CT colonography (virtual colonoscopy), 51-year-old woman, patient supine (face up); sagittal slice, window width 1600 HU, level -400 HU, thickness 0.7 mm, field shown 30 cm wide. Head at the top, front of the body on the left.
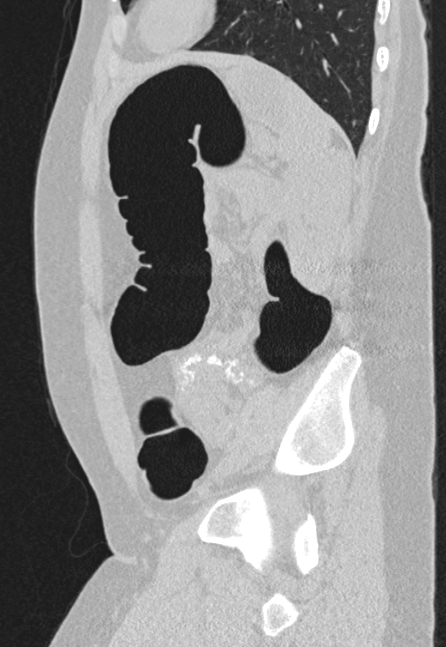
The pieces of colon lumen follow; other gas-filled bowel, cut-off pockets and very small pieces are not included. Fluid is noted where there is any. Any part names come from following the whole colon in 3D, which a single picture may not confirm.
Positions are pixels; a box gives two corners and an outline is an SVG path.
The plane lies 7 cm left of the midline. The open lumen of the colon shows in 4 places.
1. Colon: outline M178 66L206 68L220 81L240 116L243 146L235 160L222 166L209 163L202 157L199 145L202 126L199 122L193 126L187 142L195 150L191 166L202 179L204 251L210 260L208 306L198 332L188 343L161 351L147 361L128 364L115 348L112 321L129 286L147 290L135 277L141 267L151 268L152 264L140 260L146 252L134 245V237L127 229L128 219L120 211L119 201L129 196L118 195L112 184L110 128L118 108L138 86Z; 5.5 cm wide.
2. Colon: x1=138 y1=428 x2=206 y2=499; 3.6 cm wide.
3. Colon: x1=140 y1=399 x2=174 y2=433; 1.9 cm wide.
4. Colon: outline M274 242L282 247L291 276L311 294L325 298L330 306L329 326L320 342L283 372L267 367L255 345L261 333L264 307L280 301L279 296L270 293L265 271L267 250Z; 4.0 cm wide.